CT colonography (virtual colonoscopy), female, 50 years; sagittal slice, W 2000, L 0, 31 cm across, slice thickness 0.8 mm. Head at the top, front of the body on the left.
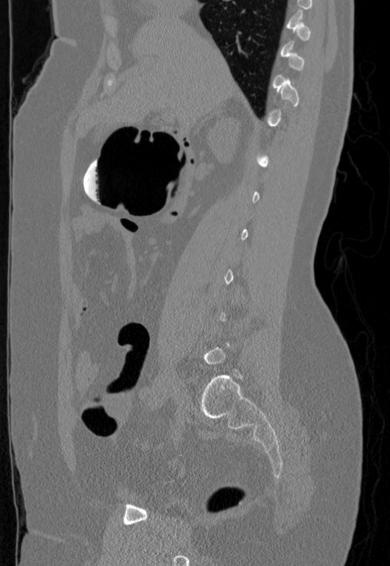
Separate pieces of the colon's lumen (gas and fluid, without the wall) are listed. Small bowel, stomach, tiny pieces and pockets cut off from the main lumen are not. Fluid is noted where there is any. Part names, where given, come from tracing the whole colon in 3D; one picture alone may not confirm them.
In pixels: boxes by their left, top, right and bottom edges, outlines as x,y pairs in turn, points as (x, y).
The fluid lies against the front wall of the bowel, so the patient is prone (lying on the front).
The plane lies 3 cm right of the midline. 2 separate pieces of colon lumen.
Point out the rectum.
(l=208, t=488, r=243, b=511), 1.5 cm wide.
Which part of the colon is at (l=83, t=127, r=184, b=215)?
Transverse colon running into the hepatic flexure, 5.0 cm wide, about 10% fluid, contrast-tagged, about 790 HU, up to 14 mm deep, fluid at (l=83, t=159, r=100, b=202).